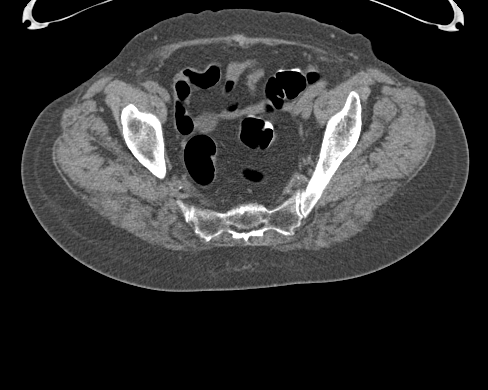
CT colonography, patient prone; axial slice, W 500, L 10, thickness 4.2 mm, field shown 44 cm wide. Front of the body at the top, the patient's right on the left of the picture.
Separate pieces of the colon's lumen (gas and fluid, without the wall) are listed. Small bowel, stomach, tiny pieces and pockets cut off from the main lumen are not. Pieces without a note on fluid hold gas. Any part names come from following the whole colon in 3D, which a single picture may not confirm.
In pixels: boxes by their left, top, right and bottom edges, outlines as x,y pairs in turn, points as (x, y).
Height: about 9 cm below the top of the iliac crests. Colon lumen: 3 pieces.
| Part | Side | Place | Width | Content |
| --- | --- | --- | --- | --- |
| rectosigmoid region | - | (l=185, t=136, r=214, b=182) | 2.1 cm | gas |
| sigmoid colon | near the midline | (l=242, t=119, r=271, b=146) | 1.7 cm | almost all gas |
| sigmoid colon | on the patient's left | outline (282,72,298,73,304,79,304,87,293,97,288,97,285,88,281,86,280,91,282,95,277,92,273,94,275,98,280,100,277,106,268,93,268,83,271,78,276,80,278,78,277,74) | 1.8 cm | gas, with bright residue at its wall |